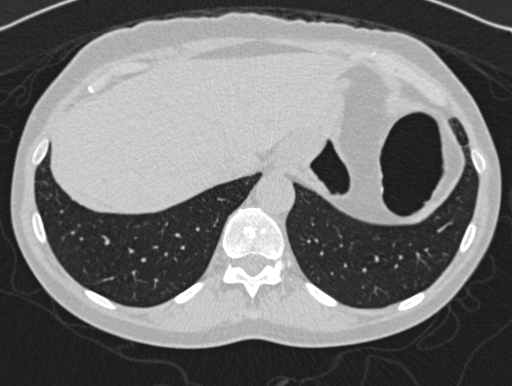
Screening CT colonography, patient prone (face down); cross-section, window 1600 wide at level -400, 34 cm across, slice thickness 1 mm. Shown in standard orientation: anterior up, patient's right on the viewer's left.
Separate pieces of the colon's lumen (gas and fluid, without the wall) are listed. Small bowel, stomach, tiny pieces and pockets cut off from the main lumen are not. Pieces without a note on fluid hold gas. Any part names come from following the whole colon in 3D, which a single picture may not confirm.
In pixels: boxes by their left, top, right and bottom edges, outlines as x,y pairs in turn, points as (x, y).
Level: about 18 cm above the top of the iliac crests. Colon lumen: one piece.
Splenic flexure, on the patient's left, at (l=380, t=113, r=441, b=215): 4.0 cm wide.